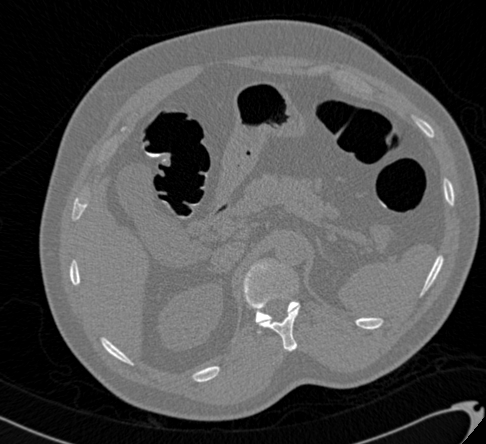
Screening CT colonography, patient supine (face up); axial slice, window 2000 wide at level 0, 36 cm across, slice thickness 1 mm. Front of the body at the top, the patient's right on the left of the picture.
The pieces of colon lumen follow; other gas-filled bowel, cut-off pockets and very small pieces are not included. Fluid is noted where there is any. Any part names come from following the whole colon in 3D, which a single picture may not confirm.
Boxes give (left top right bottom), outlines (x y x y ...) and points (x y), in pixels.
Level: about 15 cm above the top of the iliac crests. 3 separate pieces of colon lumen.
| Part | Side | Place | Width | Content |
| --- | --- | --- | --- | --- |
| transverse colon | on the patient's right | outline (161 113 183 113 186 120 196 121 202 130 199 143 207 152 209 165 205 171 197 172 204 177 198 187 203 191 201 197 196 202 181 201 190 210 186 215 177 213 168 201 160 198 159 195 166 196 168 192 157 190 154 183 157 175 166 175 159 165 171 166 171 152 149 156 145 148 150 145 148 139 144 140 146 129) | 2.9 cm | a little fluid, tagged (920 HU), up to 4 mm deep, fluid at (147 151 158 156) |
| transverse colon near the splenic flexure | on the patient's left | outline (329 101 370 110 389 122 391 128 384 136 387 149 377 160 364 162 357 158 353 151 345 150 338 144 337 141 350 120 334 133 331 131 317 115 318 107) | 2.9 cm | gas |
| descending colon near the splenic flexure | on the patient's left | (376 159 425 211) | 3.5 cm | gas |